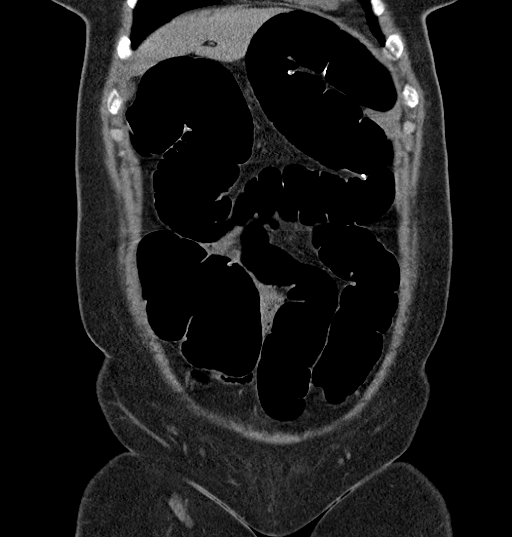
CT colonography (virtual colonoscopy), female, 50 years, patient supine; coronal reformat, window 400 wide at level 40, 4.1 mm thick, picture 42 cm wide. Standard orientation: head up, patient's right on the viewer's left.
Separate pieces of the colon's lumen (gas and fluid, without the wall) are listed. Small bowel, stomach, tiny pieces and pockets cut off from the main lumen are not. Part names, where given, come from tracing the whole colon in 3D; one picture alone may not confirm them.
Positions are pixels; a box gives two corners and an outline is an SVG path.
6 separate pieces of colon lumen.
1. Transverse colon, on the patient's right: x1=127 y1=58 x2=251 y2=241; 5.4 cm wide; gas only.
2. Cecum near the ascending colon, on the patient's right: x1=138 y1=232 x2=260 y2=375; 5.7 cm wide; filled with gas.
3. Transverse colon, on the patient's left: x1=240 y1=166 x2=393 y2=223; 3.3 cm wide; gas only.
4. Sigmoid colon, on the patient's left: outline M254 230H258L266 246L280 251L299 270L308 267L322 272L334 289V306L323 343L306 366V391L295 398L301 406L288 417L276 416L264 406L258 369L278 312L288 303L305 304L307 299L289 297L290 290L298 284L293 278L267 281L245 263L248 239Z; 4.2 cm wide; filled with gas.
5. Left colic (splenic) flexure running into the transverse colon, on the patient's left: outline M294 12L332 23L362 47L390 83L393 100L386 108H377L358 102L327 79L330 59L317 71L291 54L284 57L296 65L286 70L288 76L297 72L317 78L323 86L322 96L327 92L343 96L359 109L358 125L366 118L381 130L390 152L381 166L357 172L325 163L292 141L265 111L252 84L247 55L264 24Z; 5.1 cm wide; gas, with bright residue at its wall.
6. Sigmoid colon, on the patient's left: outline M332 225L367 231L391 254L398 274L397 286L391 290L396 304L389 324L383 331H373L381 337L378 357L362 381L338 401L329 399L325 387L313 379L314 369L329 343L335 316L342 307V294L345 288L358 286L352 269L343 278L321 258L323 245L317 244L316 236L319 230Z; 4.1 cm wide; gas only.